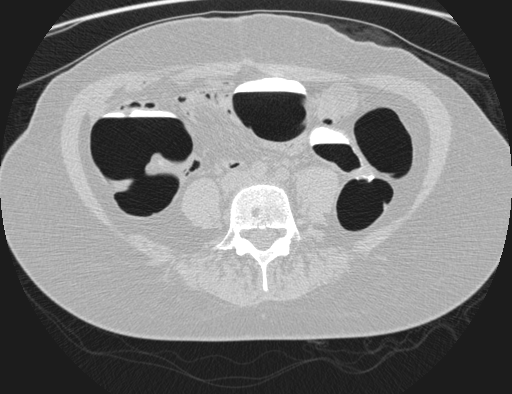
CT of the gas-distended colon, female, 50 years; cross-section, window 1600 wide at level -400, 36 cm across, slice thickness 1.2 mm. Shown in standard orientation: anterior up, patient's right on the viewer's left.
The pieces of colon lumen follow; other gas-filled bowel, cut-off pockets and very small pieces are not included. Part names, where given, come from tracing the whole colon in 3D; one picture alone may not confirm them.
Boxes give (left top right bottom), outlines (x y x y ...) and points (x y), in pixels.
Patient prone (lying on the front): fluid settles along the front wall.
The slice lies about 1 cm above the top of the iliac crests. Colon lumen: 5 pieces.
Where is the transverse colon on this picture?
Near the midline, (233 78 305 140), 4.0 cm wide, about 25% fluid, contrast-tagged, about 960 HU, up to 12 mm deep, fluid at (235 78 304 94); on the patient's left, (354 108 411 177), 3.4 cm wide, no fluid.
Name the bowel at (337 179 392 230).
Descending colon, 3.0 cm wide, gas, with bright residue at its wall.
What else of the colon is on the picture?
Cecum, on the patient's right, (91 111 191 215), 4.4 cm wide, 5% of it is fluid, contrast-tagged, about 840 HU, up to 6 mm deep, fluid at (103 111 175 118).
Descending colon, on the patient's left, outline (318 127 325 127 341 133 348 141 347 145 356 156 359 166 347 171 333 160 324 158 318 154 311 143 311 134), 2.1 cm wide, fluid fills about 40%, tagged bright, near 800 HU, up to 14 mm deep, fluid at (311 127 348 146).